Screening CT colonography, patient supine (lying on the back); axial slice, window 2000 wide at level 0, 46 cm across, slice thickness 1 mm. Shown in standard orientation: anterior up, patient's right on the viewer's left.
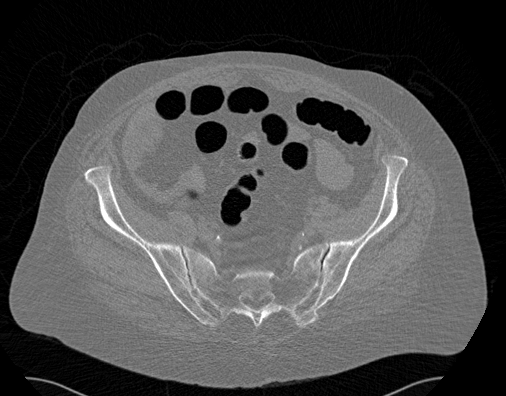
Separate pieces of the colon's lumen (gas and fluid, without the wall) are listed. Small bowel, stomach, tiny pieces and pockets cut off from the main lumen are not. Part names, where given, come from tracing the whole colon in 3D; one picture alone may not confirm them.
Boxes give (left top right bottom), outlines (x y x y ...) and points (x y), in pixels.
Level: about 7 cm below the top of the iliac crests. Colon lumen: 4 pieces.
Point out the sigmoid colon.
Near the midline, outline (235 188 245 196 248 196 250 200 248 206 240 211 239 221 235 224 230 224 225 222 222 218 222 202 228 194 228 191), 1.9 cm wide, gas only; near the midline, (239 175 255 189), 1.0 cm wide, filled with gas; on the patient's left, (282 143 306 169), 2.1 cm wide, gas-filled, no fluid; on the patient's left, outline (307 98 337 104 344 111 352 111 365 126 369 127 365 140 361 144 356 140 347 142 336 129 331 130 319 122 311 124 300 119 297 114 297 105 299 103 300 105), 2.4 cm wide, filled with gas.